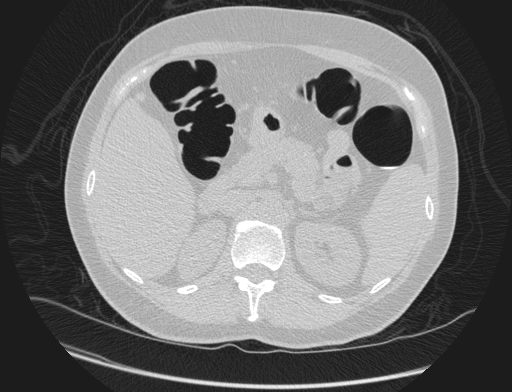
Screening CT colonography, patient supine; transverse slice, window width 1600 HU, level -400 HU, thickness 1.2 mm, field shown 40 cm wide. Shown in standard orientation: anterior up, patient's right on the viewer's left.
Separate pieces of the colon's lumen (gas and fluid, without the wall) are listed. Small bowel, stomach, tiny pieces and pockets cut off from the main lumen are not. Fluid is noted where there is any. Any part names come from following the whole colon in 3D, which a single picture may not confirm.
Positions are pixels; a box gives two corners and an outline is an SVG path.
Height: about 12 cm above the iliac crests. The open lumen of the colon shows in 4 places.
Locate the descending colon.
On the patient's left, x1=353 y1=106 x2=411 y2=165, 4.3 cm wide, gas-filled; some tagged residue lies along the wall.
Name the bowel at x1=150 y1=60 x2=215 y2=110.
Hepatic flexure, 2.8 cm wide.
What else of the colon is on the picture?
Hepatic flexure running into the ascending colon, on the patient's right, outline M206 89H216L209 95L211 98L223 96V100L214 107L229 105L233 109L234 119L225 124L232 129L225 154L202 158L219 165L213 176L204 179L186 168L182 155L184 144L178 135L181 130L190 132L194 123L189 121L178 125L175 116L181 111H195L202 99L187 104Z, 3.0 cm wide.
Transverse colon, on the patient's left, outline M336 68L343 69L350 74L348 82L353 87L357 86V82L359 85V98L355 114L350 121L342 124L338 121L352 109V104L340 107L329 117L318 107L314 84L310 88V98L307 96L308 82L318 79L323 72Z, 2.8 cm wide.